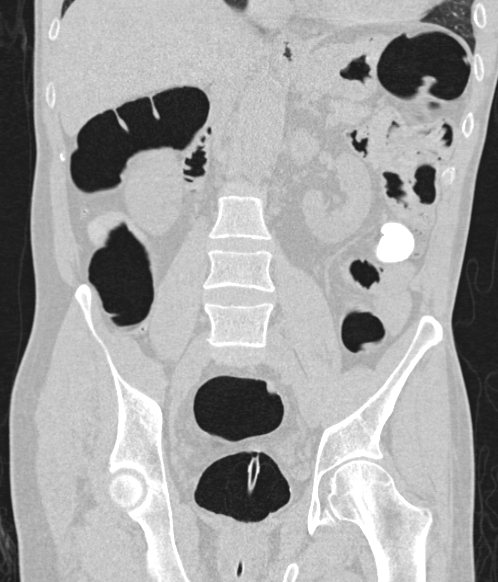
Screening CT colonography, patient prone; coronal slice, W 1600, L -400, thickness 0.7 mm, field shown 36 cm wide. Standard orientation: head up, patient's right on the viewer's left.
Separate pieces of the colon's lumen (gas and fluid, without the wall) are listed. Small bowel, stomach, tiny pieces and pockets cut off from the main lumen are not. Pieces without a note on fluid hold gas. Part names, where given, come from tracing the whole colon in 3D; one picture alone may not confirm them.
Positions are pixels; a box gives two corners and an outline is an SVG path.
The open lumen of the colon shows in 7 places.
1. Right colic (hepatic) flexure running into the ascending colon, on the patient's right: outline M184 87L203 92L208 109L205 121L183 148L162 145L139 149L126 159L116 184L93 191L79 188L72 178L71 157L79 147L80 130L90 119L111 110L128 133L129 128L117 111L119 107L148 98L151 113L158 121L160 115L153 96Z; 3.8 cm wide.
2. Cecum, on the patient's right: x1=89 y1=225 x2=152 y2=325; 4.2 cm wide.
3. Rectosigmoid region, near the midline: x1=194 y1=377 x2=282 y2=440; 4.5 cm wide.
4. Rectum, near the midline: x1=195 y1=453 x2=289 y2=521; 3.5 cm wide.
5. Sigmoid-descending junction, on the patient's left: x1=342 y1=312 x2=383 y2=351; 2.2 cm wide.
6. Descending colon, on the patient's left: x1=376 y1=222 x2=413 y2=261; 2.2 cm wide; fluid-filled, almost no gas, tagged bright, near 1090 HU.
7. Splenic flexure, on the patient's left: x1=378 y1=32 x2=469 y2=99; 3.4 cm wide.